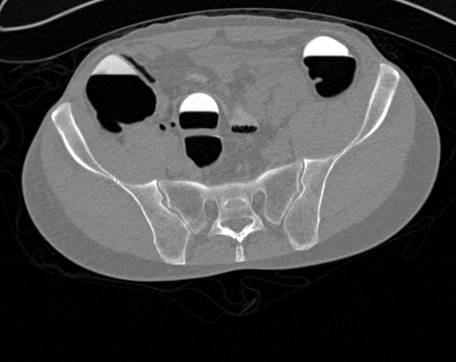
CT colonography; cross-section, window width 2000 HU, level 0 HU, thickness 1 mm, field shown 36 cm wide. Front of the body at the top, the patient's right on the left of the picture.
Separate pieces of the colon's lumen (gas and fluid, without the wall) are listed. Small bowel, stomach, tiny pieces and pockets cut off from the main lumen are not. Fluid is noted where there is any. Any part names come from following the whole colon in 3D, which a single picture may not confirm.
In pixels: boxes by their left, top, right and bottom edges, outlines as x,y pairs in turn, points as (x, y).
Position: prone (face down), as the fluid layers on the front side.
Level: about 6 cm below the top of the iliac crests. 4 separate pieces of colon lumen.
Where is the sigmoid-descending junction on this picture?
On the patient's left, (l=304, t=37, r=354, b=96), 3.1 cm wide, 35% of it is fluid, tagged (1080 HU), up to 16 mm deep, fluid at (l=304, t=37, r=351, b=57).
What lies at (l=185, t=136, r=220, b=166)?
Sigmoid colon, 2.1 cm wide.
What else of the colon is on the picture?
Cecum, on the patient's right, (l=86, t=55, r=155, b=131), 4.2 cm wide, 20% of it is fluid, contrast-tagged, about 650 HU, up to 17 mm deep, fluid at (l=91, t=55, r=135, b=76).
Sigmoid colon, near the midline, (l=180, t=93, r=218, b=127), 2.7 cm wide, 55% of it is fluid, tagged bright, near 1040 HU, up to 17 mm deep, fluid at (l=180, t=93, r=218, b=114).